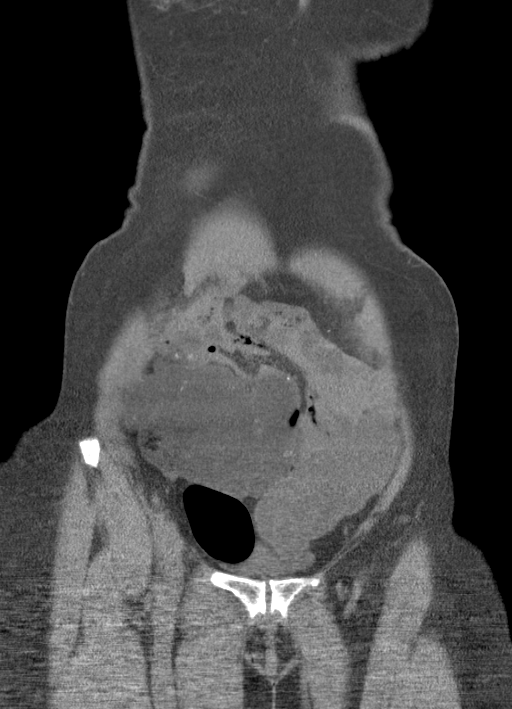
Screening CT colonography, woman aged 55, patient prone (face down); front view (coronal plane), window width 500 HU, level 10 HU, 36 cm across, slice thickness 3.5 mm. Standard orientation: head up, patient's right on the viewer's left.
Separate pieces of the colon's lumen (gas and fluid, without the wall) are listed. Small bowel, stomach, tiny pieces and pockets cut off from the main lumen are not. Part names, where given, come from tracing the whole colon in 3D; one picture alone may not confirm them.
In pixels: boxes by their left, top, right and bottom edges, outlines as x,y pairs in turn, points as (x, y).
Colon lumen: 3 pieces.
1. Colon, on the patient's right: (l=123, t=347, r=296, b=495); 8.0 cm wide; fluid-filled, almost no gas, not tagged, about -20 HU.
2. Colon, on the patient's right: (l=186, t=487, r=252, b=560); 3.9 cm wide; gas-filled, no fluid.
3. Colon, on the patient's left: outline (378,427,396,431,394,443,381,451,400,457,401,468,361,500,306,504,304,510,331,512,335,521,326,534,312,538,297,558,281,556,260,533,258,511,264,498,300,475,309,461,332,460,345,453,344,438,361,436); 3.5 cm wide; fluid-filled, almost no gas, not tagged, about 20 HU.